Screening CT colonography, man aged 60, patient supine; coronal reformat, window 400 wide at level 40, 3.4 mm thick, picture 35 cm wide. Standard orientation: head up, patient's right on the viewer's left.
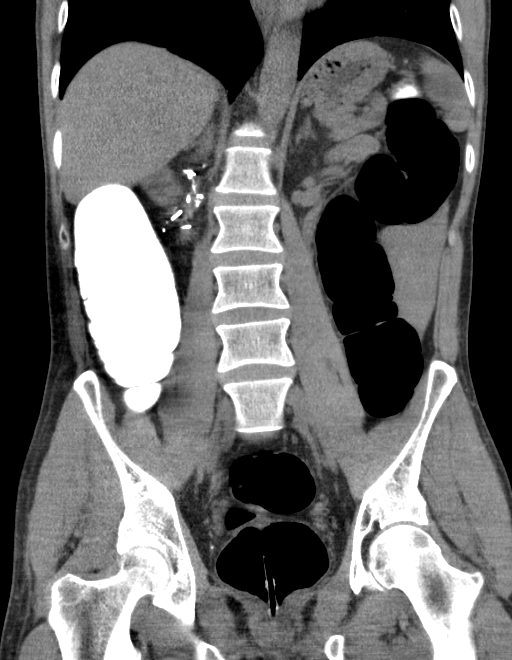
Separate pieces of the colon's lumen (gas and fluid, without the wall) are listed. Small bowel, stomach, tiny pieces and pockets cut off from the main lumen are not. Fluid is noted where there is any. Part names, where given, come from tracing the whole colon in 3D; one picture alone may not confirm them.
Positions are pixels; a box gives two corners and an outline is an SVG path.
Colon lumen: 10 pieces.
Stretch from the right colic (hepatic) flexure to the cecum-ascending junction, on the patient's right, at x1=75 y1=185 x2=179 y2=409: 5.9 cm wide, fluid-filled, almost no gas, tagged bright, near 670 HU. Rectum, near the midline, at outline M247 529L256 531L258 538L265 598L257 592L239 588L226 581L218 569L219 559L223 552L242 531Z: 2.8 cm wide. Rectum near the sigmoid colon, near the midline, at x1=229 y1=513 x2=249 y2=526: 0.8 cm wide. Upper rectum or lowest sigmoid colon, near the midline, at x1=233 y1=455 x2=313 y2=512: 3.7 cm wide. Rectum at x1=266 y1=523 x2=326 y2=598: 3.6 cm wide. Descending colon, on the patient's left, at x1=317 y1=198 x2=373 y2=246: 2.9 cm wide. Descending colon, on the patient's left, at x1=319 y1=245 x2=395 y2=333: 4.3 cm wide. Junction of the sigmoid and descending colon, on the patient's left, at x1=346 y1=319 x2=420 y2=416: 3.8 cm wide. Descending colon, on the patient's left, at x1=359 y1=121 x2=457 y2=223: 3.4 cm wide. Descending colon near the left colic (splenic) flexure, on the patient's left, at x1=389 y1=101 x2=429 y2=121: 1.2 cm wide.